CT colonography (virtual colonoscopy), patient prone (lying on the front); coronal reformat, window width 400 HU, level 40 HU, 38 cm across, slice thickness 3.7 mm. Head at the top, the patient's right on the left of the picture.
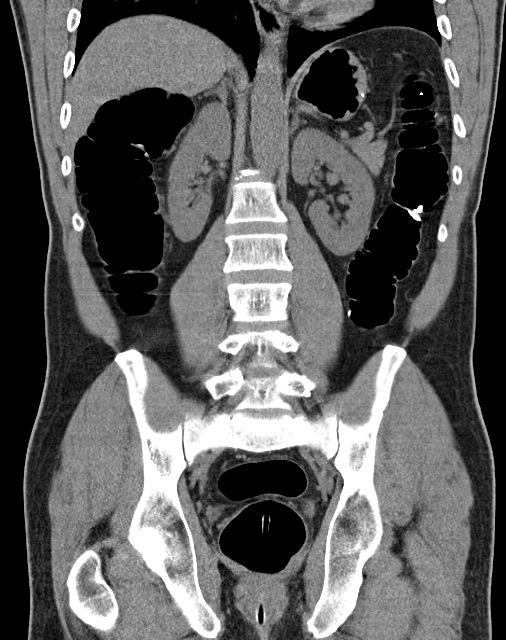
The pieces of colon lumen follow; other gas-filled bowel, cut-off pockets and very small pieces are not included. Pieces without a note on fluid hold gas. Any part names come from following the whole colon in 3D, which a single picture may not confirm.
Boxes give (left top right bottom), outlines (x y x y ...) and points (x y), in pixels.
10 separate pieces of colon lumen.
1. Hepatic flexure running into the ascending colon, on the patient's right: outline (148 89 157 89 169 106 174 96 185 97 191 114 174 134 163 135 157 155 149 153 146 139 127 142 128 147 142 153 131 160 150 166 149 174 136 177 149 179 153 185 153 191 144 196 156 199 156 208 149 211 161 223 160 258 150 266 114 264 101 253 91 210 83 200 90 193 79 188 76 169 82 166 76 163 75 152 83 138 96 142 89 129 100 124 96 115 107 102 120 102); 4.6 cm wide.
2. Upper cecum or lowest ascending colon, on the patient's right: (112 275 154 291); 1.1 cm wide.
3. Upper cecum or lowest ascending colon, on the patient's right: (122 294 149 309); 1.0 cm wide.
4. Rectum, near the midline: (221 502 303 571) (without the non-lumen island at outline (266 506 271 507 270 511 272 522 269 536 264 545 261 542 259 534 259 519 262 510)); 2.9 cm wide.
5. Sigmoid colon near the rectum, near the midline: (222 461 305 498); 2.3 cm wide.
6. Descending colon, on the patient's left: outline (403 151 440 154 445 163 446 189 416 212 419 223 414 226 414 257 403 267 406 273 402 277 392 273 394 281 388 283 394 288 391 314 379 323 360 323 352 317 352 303 360 300 347 291 347 279 353 274 351 263 357 260 358 253 373 253 366 242 374 229 380 230 379 223 391 207 406 211 416 208 394 199 395 191 404 191 395 182 398 158); 3.4 cm wide; under 5% fluid, tagged (1030 HU), fluid at (407 204 423 224).
7. Descending colon near the left colic (splenic) flexure, on the patient's left: (401 129 435 146); 1.2 cm wide.
8. Left colic (splenic) flexure, on the patient's left: (404 84 428 95); 0.8 cm wide.
9. Descending colon near the left colic (splenic) flexure, on the patient's left: (404 111 432 121); 0.7 cm wide.
10. Descending colon near the left colic (splenic) flexure, on the patient's left: (406 96 428 107); 0.7 cm wide.